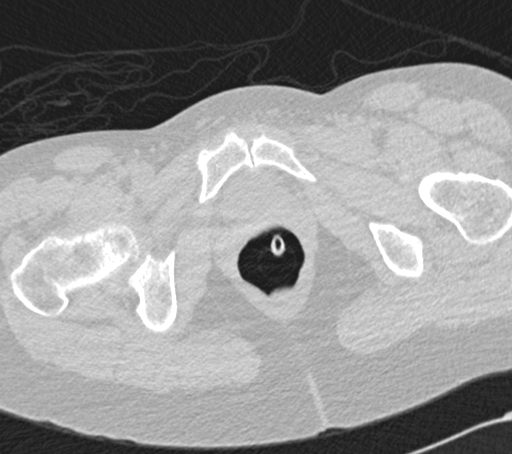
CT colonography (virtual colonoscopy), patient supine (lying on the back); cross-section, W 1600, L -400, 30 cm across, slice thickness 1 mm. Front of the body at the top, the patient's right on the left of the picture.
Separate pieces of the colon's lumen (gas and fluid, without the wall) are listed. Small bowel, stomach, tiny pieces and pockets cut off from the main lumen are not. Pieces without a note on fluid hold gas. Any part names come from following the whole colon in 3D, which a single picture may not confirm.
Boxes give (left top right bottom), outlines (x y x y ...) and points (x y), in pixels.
Height: about 16 cm below the iliac crests. Colon lumen: one piece.
1. Rectum, near the midline: outline (286 230 297 239 303 259 293 284 275 287 267 293 241 275 238 264 240 253 249 241 269 232 271 240 267 249 275 257 281 257 286 250); 2.1 cm wide.